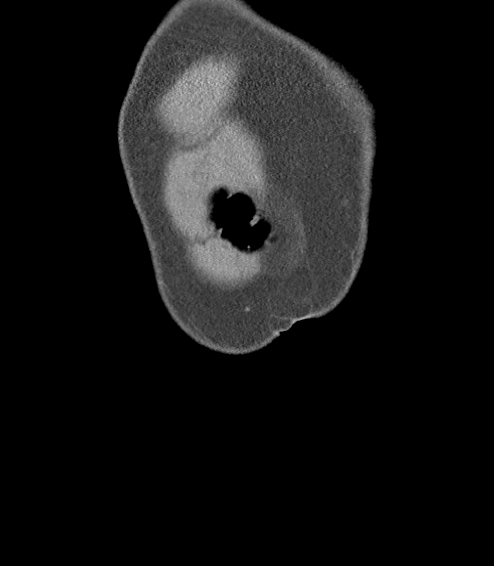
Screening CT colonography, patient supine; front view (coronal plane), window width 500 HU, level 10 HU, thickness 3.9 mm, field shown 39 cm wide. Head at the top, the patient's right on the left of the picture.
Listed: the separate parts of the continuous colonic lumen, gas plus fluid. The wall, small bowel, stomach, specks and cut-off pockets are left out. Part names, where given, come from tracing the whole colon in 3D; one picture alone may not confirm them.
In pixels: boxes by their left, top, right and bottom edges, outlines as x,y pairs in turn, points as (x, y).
Colon lumen: 2 pieces.
Transverse colon, near the midline, at outline (236,199,239,199,241,202,244,201,249,210,249,215,246,221,244,221,241,215,239,213,237,214,236,211,229,212,228,210,225,210,227,206): 0.9 cm wide, filled with gas. Transverse colon, near the midline, at outline (232,218,240,221,241,225,245,228,244,233,246,235,251,229,253,229,254,236,251,239,247,239,245,242,242,236,235,236,235,234,230,231,230,228,227,228,226,226,228,224,228,219): 0.9 cm wide, gas only.